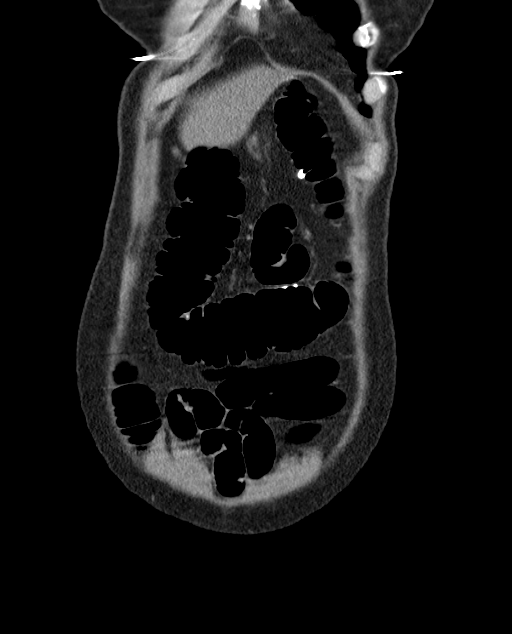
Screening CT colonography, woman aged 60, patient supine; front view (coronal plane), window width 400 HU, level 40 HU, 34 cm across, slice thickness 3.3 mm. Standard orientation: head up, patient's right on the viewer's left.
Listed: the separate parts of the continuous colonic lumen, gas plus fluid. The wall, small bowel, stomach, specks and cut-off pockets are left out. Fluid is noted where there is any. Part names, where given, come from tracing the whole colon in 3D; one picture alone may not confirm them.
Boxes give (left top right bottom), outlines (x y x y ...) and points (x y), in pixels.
The open lumen of the colon shows in 6 places.
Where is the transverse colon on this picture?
Transverse colon running into the right colic (hepatic) flexure, across the midline, outline (210 150 235 159 236 175 226 177 241 185 243 205 235 214 223 213 238 221 237 231 231 245 221 245 228 254 217 263 218 271 200 276 210 282 209 294 176 318 188 322 200 309 203 319 210 304 287 289 307 289 323 318 316 289 324 282 342 299 344 311 299 346 265 343 255 357 244 347 238 363 226 352 224 363 216 365 203 357 186 360 160 341 161 329 150 312 151 284 165 277 158 271 160 253 171 252 165 242 182 238 168 227 169 217 195 203 189 192 179 194 178 177 195 154), 3.6 cm wide; near the midline, outline (288 93 301 95 302 100 310 107 303 110 305 117 307 119 313 115 322 126 323 130 318 137 325 141 327 157 311 166 310 164 298 166 293 155 301 148 299 146 288 148 279 135 278 127 281 124 275 118 276 105 282 99 295 97), 2.1 cm wide; on the patient's left, (308 162 332 178), 0.8 cm wide; on the patient's left, (319 182 339 200), 1.0 cm wide.
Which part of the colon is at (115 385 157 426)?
Cecum, 2.2 cm wide.
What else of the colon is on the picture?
Cecum, on the patient's right, (125 423 156 433), 0.5 cm wide.